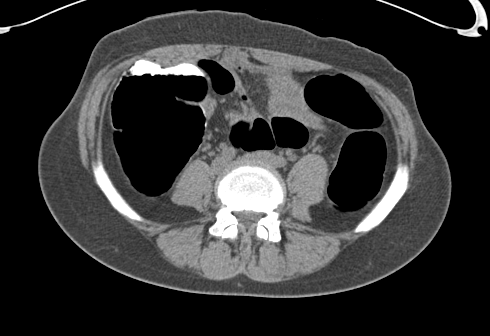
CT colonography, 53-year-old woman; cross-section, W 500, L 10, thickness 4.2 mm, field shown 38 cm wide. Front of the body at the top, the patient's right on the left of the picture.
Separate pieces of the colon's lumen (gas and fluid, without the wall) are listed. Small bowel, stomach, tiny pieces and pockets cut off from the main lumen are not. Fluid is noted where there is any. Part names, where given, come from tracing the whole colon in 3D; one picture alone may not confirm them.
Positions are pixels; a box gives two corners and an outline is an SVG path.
The fluid lies against the front wall of the bowel, so the patient is prone (lying on the front).
Height: at the iliac crests. 3 separate pieces of colon lumen.
1. Stretch from the ascending colon to the cecum, on the patient's right: x1=112 y1=60 x2=205 y2=193; 5.6 cm wide; 10% of it is fluid, contrast-tagged, about 590 HU, up to 14 mm deep, fluid at x1=127 y1=60 x2=202 y2=77.
2. Sigmoid colon near the descending colon, on the patient's left: x1=305 y1=75 x2=381 y2=127; 3.3 cm wide.
3. Descending colon near the sigmoid colon, on the patient's left: x1=328 y1=133 x2=385 y2=207; 3.6 cm wide.